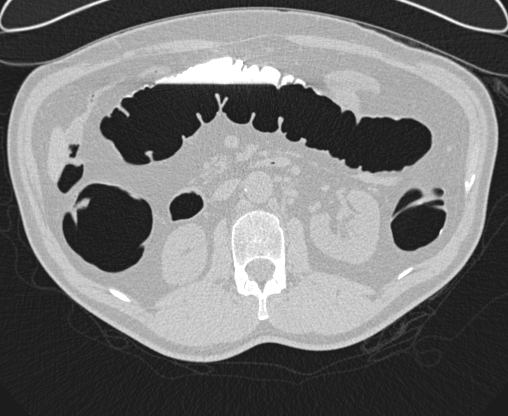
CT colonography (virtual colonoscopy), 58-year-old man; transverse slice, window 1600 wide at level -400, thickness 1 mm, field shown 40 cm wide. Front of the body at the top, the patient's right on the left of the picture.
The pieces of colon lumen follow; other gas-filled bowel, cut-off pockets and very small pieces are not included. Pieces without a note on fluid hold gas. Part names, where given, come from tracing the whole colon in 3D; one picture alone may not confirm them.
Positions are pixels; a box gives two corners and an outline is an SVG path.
Patient prone (face down): fluid settles along the anterior wall.
The slice lies about 9 cm above the top of the iliac crests. The open lumen of the colon shows in 4 places.
Ascending colon, on the patient's right, at x1=63 y1=184 x2=151 y2=271: 5.2 cm wide. Transverse colon, across the midline, at outline M225 56L301 80L304 89L329 99L341 114L350 111L356 125L365 117L412 119L429 131V148L397 170L351 167L328 149L308 146L305 137L289 139L281 115L273 131L253 125L254 111L246 122L232 120L223 111L229 98L221 102L218 92L214 116L206 122L197 111L199 126L182 134L180 146L165 158L154 159L148 149L143 153L148 162H129L102 133V120L116 108L130 115L123 99Z: 4.5 cm wide, fluid fills about 15%, contrast-tagged, about 620 HU, up to 27 mm deep, fluid at x1=155 y1=56 x2=304 y2=89. Descending colon, on the patient's left, at x1=391 y1=200 x2=445 y2=249: 3.1 cm wide. Descending colon, on the patient's left, at x1=394 y1=190 x2=421 y2=213: 0.8 cm wide.